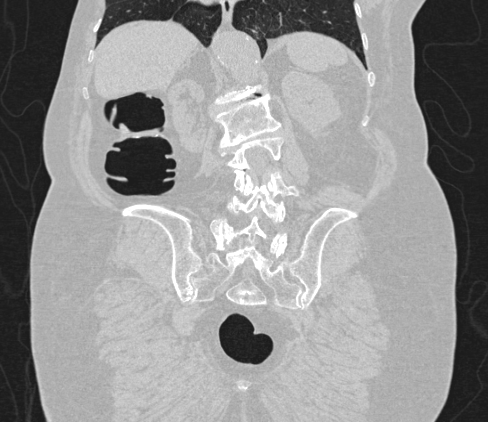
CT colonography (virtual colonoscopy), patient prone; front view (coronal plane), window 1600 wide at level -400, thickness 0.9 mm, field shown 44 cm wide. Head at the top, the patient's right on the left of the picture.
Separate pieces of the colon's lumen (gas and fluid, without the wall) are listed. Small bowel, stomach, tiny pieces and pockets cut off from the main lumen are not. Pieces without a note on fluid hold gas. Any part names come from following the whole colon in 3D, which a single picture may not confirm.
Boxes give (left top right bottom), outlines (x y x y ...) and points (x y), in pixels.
Colon lumen: 3 pieces.
1. Hepatic flexure, on the patient's right: (105 93 164 131); 3.1 cm wide.
2. Ascending colon near the hepatic flexure, on the patient's right: (105 137 175 194); 4.1 cm wide.
3. Rectum, near the midline: (219 314 272 363); 3.0 cm wide.